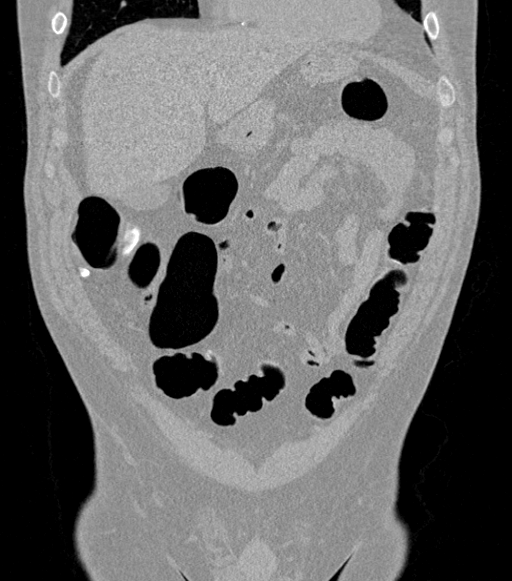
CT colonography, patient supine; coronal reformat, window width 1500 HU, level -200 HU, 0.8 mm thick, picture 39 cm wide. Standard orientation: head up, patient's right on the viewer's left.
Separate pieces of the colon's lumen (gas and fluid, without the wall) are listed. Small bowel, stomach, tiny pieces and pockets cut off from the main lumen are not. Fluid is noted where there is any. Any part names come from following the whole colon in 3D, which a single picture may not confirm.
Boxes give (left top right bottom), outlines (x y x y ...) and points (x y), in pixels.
The open lumen of the colon shows in 10 places.
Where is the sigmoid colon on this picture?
On the patient's right, (154 353 216 397), 3.1 cm wide; near the midline, outline (264 367 275 369 281 374 283 384 278 392 271 399 262 395 261 406 255 411 248 409 243 414 234 411 231 414 234 418 232 423 222 425 214 421 211 412 217 393 221 390 235 391 236 382 239 380 247 382 252 375 258 378 265 376), 2.0 cm wide; on the patient's left, outline (338 370 350 376 354 392 346 396 342 394 338 397 332 395 330 400 333 411 329 416 322 417 312 413 306 406 306 398 310 390 321 379 329 378 334 371), 1.8 cm wide.
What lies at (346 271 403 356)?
Sigmoid-descending junction, 2.4 cm wide.
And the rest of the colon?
Ascending colon, on the patient's right, (72 196 119 267), 3.1 cm wide.
Cecum near the ascending colon, on the patient's right, (129 244 159 286), 2.0 cm wide.
Cecum, on the patient's right, (149 232 217 348), 4.6 cm wide.
Transverse colon near the hepatic flexure, on the patient's right, (183 167 237 223), 3.6 cm wide.
Splenic flexure, on the patient's left, (342 79 386 120), 2.8 cm wide.
Descending colon, on the patient's left, (389 212 434 263), 2.2 cm wide.